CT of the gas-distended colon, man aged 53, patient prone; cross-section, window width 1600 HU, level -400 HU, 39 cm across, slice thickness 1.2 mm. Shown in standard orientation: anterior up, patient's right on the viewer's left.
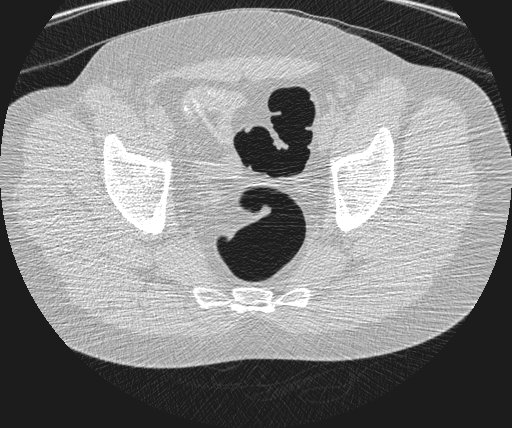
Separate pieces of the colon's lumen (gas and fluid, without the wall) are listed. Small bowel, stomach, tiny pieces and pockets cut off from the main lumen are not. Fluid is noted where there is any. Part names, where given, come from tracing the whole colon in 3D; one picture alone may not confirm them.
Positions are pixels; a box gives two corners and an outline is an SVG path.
Level: about 11 cm below the iliac crests. The open lumen of the colon shows in 2 places.
1. Loop of colon, near the midline: outline M258 188L273 189L268 191L286 194L293 200L301 211L305 231L302 243L287 262L264 279L248 280L230 269L220 253L218 240L224 237L223 240L229 242L239 230L270 214L273 208L266 203L253 212L241 205L244 192Z; 4.1 cm wide; gas-filled; some tagged residue lies along the wall.
2. Loop of colon, near the midline: outline M296 87L308 92L314 108L312 122L304 127L311 132V137L306 145L309 153L303 168L286 176H272L266 171L254 170L250 163L245 165L234 144L239 132L248 133L254 127H262L277 150L289 148L271 121L272 116H280L282 112L270 110L268 101L276 90Z; 2.5 cm wide.